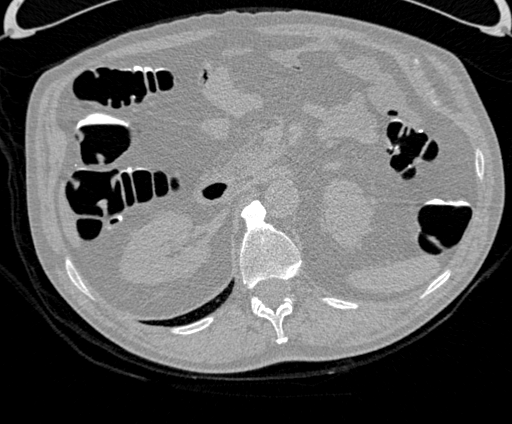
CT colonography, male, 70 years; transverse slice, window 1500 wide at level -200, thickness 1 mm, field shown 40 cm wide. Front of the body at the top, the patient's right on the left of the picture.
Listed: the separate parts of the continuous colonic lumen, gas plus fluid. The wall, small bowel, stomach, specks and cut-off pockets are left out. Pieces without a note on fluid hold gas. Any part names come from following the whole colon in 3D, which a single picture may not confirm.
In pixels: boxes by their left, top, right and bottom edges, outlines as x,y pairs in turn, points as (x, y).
The fluid lies against the front wall of the bowel, so the patient is prone (face down).
Height: about 11 cm above the top of the iliac crests. Colon lumen: 9 pieces.
| Part | Side | Place | Width | Content |
| --- | --- | --- | --- | --- |
| ascending colon | on the patient's right | (l=66, t=168, r=123, b=216) | 2.2 cm | gas |
| transverse colon | on the patient's right | outline (136,66,162,68,172,77,172,85,167,89,161,89,157,75,153,72,155,90,152,91,147,73,143,72,145,94,140,101,136,101,137,97,132,93,128,97,129,103,125,104,121,99,118,107,112,106,110,97,106,99,106,104,103,104,95,99,79,98,74,92,75,79,85,71,91,72,96,79,100,76,97,70,99,68,122,72,123,69) | 2.3 cm | 5% of it is fluid, tagged (530 HU), up to 6 mm deep, fluid at (l=126, t=66, r=158, b=73) |
| ascending colon | on the patient's right | (l=77, t=219, r=101, b=238) | 1.5 cm | gas |
| transverse colon near the right colic (hepatic) flexure | on the patient's right | (l=78, t=114, r=129, b=163) | 2.9 cm | fluid fills about 20%, contrast-tagged, about 770 HU, up to 12 mm deep, fluid at (l=78, t=114, r=127, b=128) |
| ascending colon | on the patient's right | (l=122, t=168, r=151, b=205) | 1.4 cm | fluid fills about 10%, contrast-tagged, about 370 HU, up to 6 mm deep, fluid at (l=124, t=168, r=139, b=175) |
| ascending colon near the right colic (hepatic) flexure | on the patient's right | (l=154, t=172, r=167, b=195) | 0.9 cm | gas |
| transverse colon | on the patient's left | outline (390,123,401,124,396,134,398,139,403,136,406,128,404,134,407,137,411,133,411,130,413,130,416,134,425,134,427,139,421,146,418,154,410,163,400,170,393,167,390,163,393,156,397,156,401,153,400,142,393,143,388,136,387,129) | 1.6 cm | gas, with bright residue at its wall |
| descending colon | on the patient's left | (l=418, t=200, r=471, b=253) | 3.0 cm | about 10% fluid, contrast-tagged, about 710 HU, up to 6 mm deep, fluid at (l=426, t=200, r=468, b=207) |
| transverse colon | on the patient's left | (l=423, t=142, r=437, b=159) | 0.8 cm | gas |